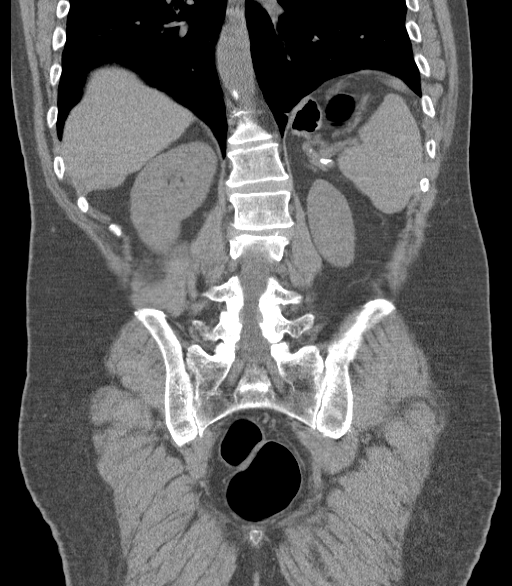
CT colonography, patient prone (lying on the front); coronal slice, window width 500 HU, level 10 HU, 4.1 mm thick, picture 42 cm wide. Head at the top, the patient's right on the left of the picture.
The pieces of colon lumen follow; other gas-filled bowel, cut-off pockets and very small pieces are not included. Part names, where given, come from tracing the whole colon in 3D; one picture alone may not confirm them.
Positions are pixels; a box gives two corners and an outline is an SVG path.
3 separate pieces of colon lumen.
Rectosigmoid region, near the midline, at x1=222 y1=422 x2=260 y2=462: 2.3 cm wide, gas only. Rectum near the sigmoid colon, near the midline, at x1=229 y1=443 x2=299 y2=519: 4.2 cm wide, filled with gas. Descending colon running into the left colic (splenic) flexure, on the patient's left, at x1=329 y1=97 x2=350 y2=120: 1.6 cm wide, gas only.